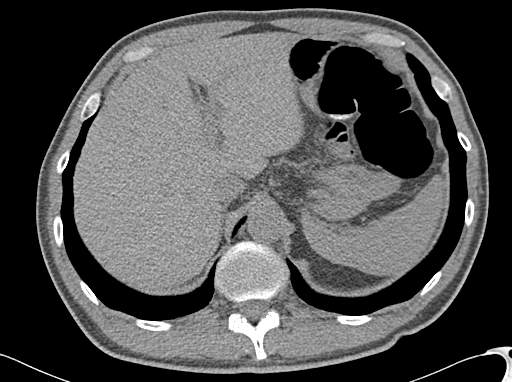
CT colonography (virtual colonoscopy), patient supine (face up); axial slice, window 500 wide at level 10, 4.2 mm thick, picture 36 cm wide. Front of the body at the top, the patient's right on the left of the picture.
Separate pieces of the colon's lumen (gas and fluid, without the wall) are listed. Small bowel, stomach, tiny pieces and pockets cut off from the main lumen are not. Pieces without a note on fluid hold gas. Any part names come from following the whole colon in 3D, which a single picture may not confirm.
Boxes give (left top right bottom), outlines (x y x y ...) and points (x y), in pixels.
The slice lies about 14 cm above the iliac crests. Colon lumen: one piece.
| Part | Side | Place | Width |
| --- | --- | --- | --- |
| splenic flexure running into the transverse colon | on the patient's left | outline (344 47 366 52 385 72 398 79 399 84 391 90 402 89 408 104 394 114 410 111 415 115 431 152 429 162 419 172 398 174 365 155 356 131 362 115 356 97 351 98 352 111 325 110 321 97 328 61) | 3.8 cm |